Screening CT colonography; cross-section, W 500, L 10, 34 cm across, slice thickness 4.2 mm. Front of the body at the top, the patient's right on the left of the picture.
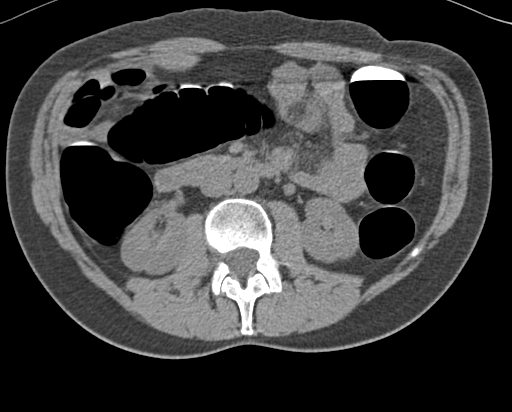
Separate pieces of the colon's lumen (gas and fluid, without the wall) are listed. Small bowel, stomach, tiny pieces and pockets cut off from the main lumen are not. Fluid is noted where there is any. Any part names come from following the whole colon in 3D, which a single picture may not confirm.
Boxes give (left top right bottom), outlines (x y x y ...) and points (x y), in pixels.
The fluid lies against the anterior wall of the bowel, so the patient is prone (lying on the front).
Level: about 7 cm above the top of the iliac crests. The open lumen of the colon shows in 5 places.
1. Ascending colon near the hepatic flexure, on the patient's right: (62 142 150 238); 4.5 cm wide; under 5% fluid, tagged (320 HU), up to 3 mm deep, fluid at (72 142 91 146).
2. Transverse colon running into the hepatic flexure, on the patient's right: outline (184 85 195 85 206 97 212 88 228 88 255 102 258 128 250 133 244 118 243 133 238 137 161 162 146 160 138 138 138 160 110 144 109 133 115 127 163 94 173 93 179 100); 4.0 cm wide; gas, with bright residue at its wall.
3. Transverse colon, on the patient's left: (351 67 407 126); 3.4 cm wide; about 25% fluid, tagged bright, near 940 HU, up to 11 mm deep, fluid at (351 67 402 83).
4. Descending colon, on the patient's left: (360 209 413 257); 2.9 cm wide.
5. Transverse colon, on the patient's left: (366 154 412 201); 2.9 cm wide.
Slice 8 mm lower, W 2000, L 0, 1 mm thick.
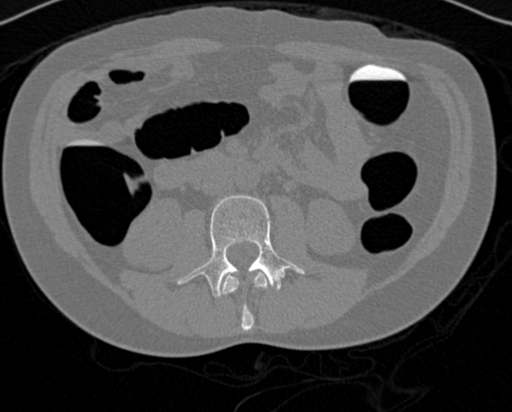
5 separate pieces of colon lumen.
1. Ascending colon near the hepatic flexure, on the patient's right: (61 140 150 245); 4.0 cm wide; under 5% fluid, contrast-tagged, about 340 HU, up to 5 mm deep, fluid at (68 140 102 146).
2. Transverse colon near the hepatic flexure, on the patient's right: (135 102 248 158); 3.0 cm wide.
3. Transverse colon, on the patient's left: (349 65 408 124); 3.5 cm wide; fluid fills about 25%, contrast-tagged, about 920 HU, up to 13 mm deep, fluid at (350 65 405 83).
4. Transverse colon, on the patient's left: (361 152 416 209); 3.1 cm wide.
5. Descending colon, on the patient's left: (361 214 411 252); 2.2 cm wide.
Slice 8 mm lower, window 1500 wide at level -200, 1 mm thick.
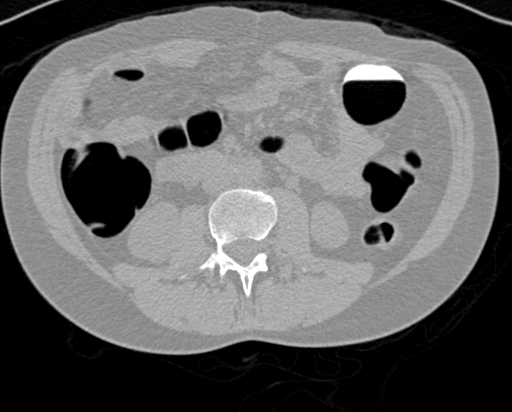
The open lumen of the colon shows in 8 places.
1. Ascending colon, on the patient's right: (61 143 150 236); 4.5 cm wide.
2. Transverse colon near the hepatic flexure, on the patient's right: (159 128 186 149); 1.3 cm wide.
3. Transverse colon, on the patient's right: (187 112 220 145); 2.0 cm wide.
4. Transverse colon, on the patient's left: (343 64 404 124); 3.7 cm wide; fluid fills about 30%, tagged (880 HU), up to 13 mm deep, fluid at (344 64 402 83).
5. Transverse colon, on the patient's left: outline (370 163 386 168 400 177 403 171 413 178 397 203 386 211 378 210 373 205 371 198 372 185 363 176 365 167); 2.1 cm wide.
6. Descending colon, on the patient's left: (365 227 377 242); 0.5 cm wide.
7. Descending colon, on the patient's left: (380 223 392 240); 0.7 cm wide.
8. Transverse colon, on the patient's left: (406 153 419 166); 0.6 cm wide.